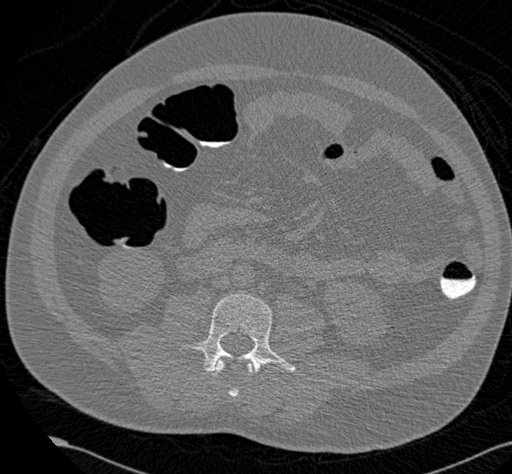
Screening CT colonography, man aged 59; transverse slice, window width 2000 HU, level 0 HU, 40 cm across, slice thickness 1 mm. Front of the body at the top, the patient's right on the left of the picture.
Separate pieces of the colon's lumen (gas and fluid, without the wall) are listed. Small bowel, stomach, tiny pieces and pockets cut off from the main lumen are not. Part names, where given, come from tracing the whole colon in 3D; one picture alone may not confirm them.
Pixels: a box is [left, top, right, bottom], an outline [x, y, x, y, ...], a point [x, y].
Position: supine (face up), as the fluid layers on the back side.
Level: about 4 cm above the top of the iliac crests. Colon lumen: 4 pieces.
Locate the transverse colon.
On the patient's right, outline [145, 118, 168, 127, 193, 145, 196, 153, 184, 170, 175, 170, 165, 166, 164, 159, 159, 158, 155, 151, 143, 147, 139, 142, 138, 138, 148, 137, 145, 130, 138, 129, 139, 124], 2.5 cm wide, a little fluid, tagged bright, near 620 HU, fluid at [164, 161, 175, 169]; on the patient's right, [153, 85, 236, 146], 4.0 cm wide, about 5% fluid, tagged bright, near 1070 HU, up to 5 mm deep, fluid at [200, 140, 228, 146].
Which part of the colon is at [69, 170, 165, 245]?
Right colic (hepatic) flexure running into the ascending colon, 4.2 cm wide, gas-filled; some tagged residue lies along the wall.
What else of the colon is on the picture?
Descending colon, on the patient's left, [442, 262, 473, 298], 2.3 cm wide, 65% of it is fluid, tagged bright, near 970 HU, up to 18 mm deep, fluid at [442, 276, 473, 298].
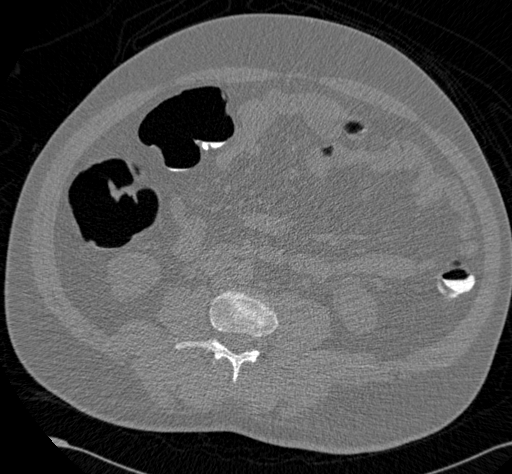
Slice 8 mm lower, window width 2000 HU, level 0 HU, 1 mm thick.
Colon lumen: 3 pieces.
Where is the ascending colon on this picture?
On the patient's right, outline [112, 159, 125, 163, 132, 181, 117, 187, 109, 177, 106, 183, 110, 197, 117, 203, 126, 194, 137, 204, 138, 191, 149, 189, 156, 197, 157, 209, 149, 225, 133, 233, 123, 244, 109, 247, 85, 239, 70, 203, 69, 190, 80, 173], 3.5 cm wide, no fluid.
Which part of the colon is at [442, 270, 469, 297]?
Descending colon, 1.7 cm wide, about 70% fluid, tagged (960 HU), up to 17 mm deep, fluid at [442, 276, 469, 297].
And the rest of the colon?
Transverse colon, on the patient's right, outline [203, 87, 219, 89, 225, 102, 224, 115, 229, 116, 233, 125, 232, 134, 222, 145, 208, 148, 203, 148, 200, 140, 193, 137, 199, 150, 198, 161, 187, 170, 170, 170, 162, 149, 141, 140, 140, 125, 164, 101, 183, 91], 3.9 cm wide, a little fluid, contrast-tagged, about 1010 HU, up to 7 mm deep, fluid at [200, 140, 225, 148].
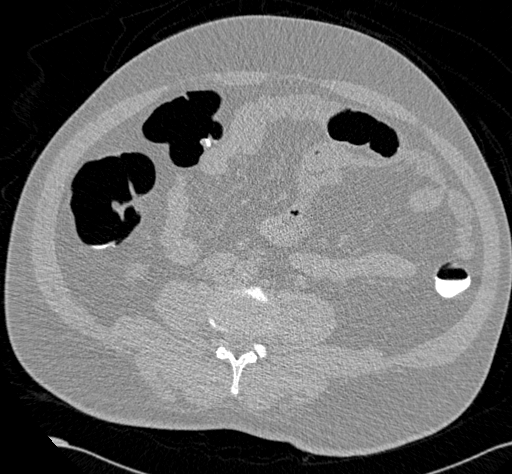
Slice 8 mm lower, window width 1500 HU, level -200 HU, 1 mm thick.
The open lumen of the colon shows in 4 places.
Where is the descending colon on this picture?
On the patient's left, [436, 269, 468, 297], 2.1 cm wide, about 70% fluid, contrast-tagged, about 970 HU, up to 18 mm deep, fluid at [436, 275, 468, 297].
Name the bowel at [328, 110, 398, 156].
Sigmoid colon, 2.5 cm wide, gas-filled, no fluid.
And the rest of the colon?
Ascending colon, on the patient's right, [71, 153, 154, 244], 3.5 cm wide, gas, with bright residue at its wall.
Transverse colon, on the patient's right, outline [197, 91, 212, 91, 219, 97, 218, 107, 210, 118, 221, 126, 221, 133, 217, 141, 208, 146, 201, 137, 199, 139, 202, 152, 196, 163, 177, 165, 170, 156, 170, 144, 147, 138, 143, 125, 161, 105, 180, 97, 188, 101, 187, 92], 3.6 cm wide, under 5% fluid, contrast-tagged, about 260 HU, up to 10 mm deep, fluid at [202, 134, 217, 146].